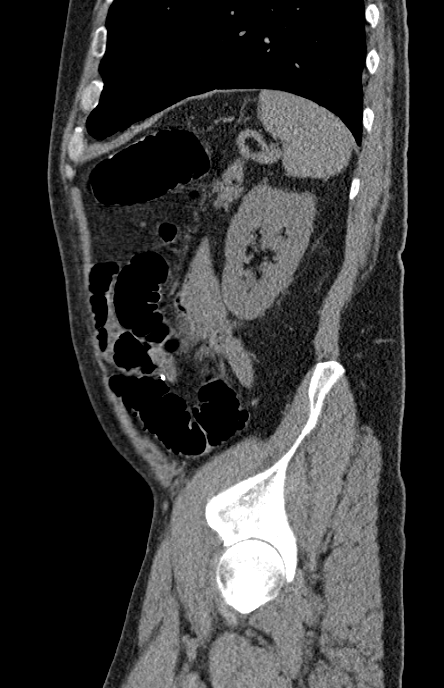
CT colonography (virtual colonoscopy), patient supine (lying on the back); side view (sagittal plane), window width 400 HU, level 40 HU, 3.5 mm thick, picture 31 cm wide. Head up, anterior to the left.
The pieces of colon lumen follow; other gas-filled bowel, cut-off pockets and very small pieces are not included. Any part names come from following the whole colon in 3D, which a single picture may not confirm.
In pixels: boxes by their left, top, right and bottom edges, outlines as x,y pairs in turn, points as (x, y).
The plane lies 9 cm left of the midline. 6 separate pieces of colon lumen.
Left colic (splenic) flexure running into the transverse colon at (l=92, t=132, r=206, b=202): 3.8 cm wide, filled with gas. Sigmoid colon at (l=114, t=377, r=124, b=393): 0.7 cm wide, no fluid. Descending colon at (l=115, t=254, r=164, b=335): 2.4 cm wide, no fluid. Sigmoid colon near the descending colon at outline (143,378,153,383,160,380,166,388,160,394,162,398,167,395,179,398,184,406,181,411,188,414,186,428,191,431,195,425,203,437,202,450,193,452,174,449,150,429,141,416,140,409,124,401,128,381): 2.6 cm wide, filled with gas. Descending colon at (l=161, t=226, r=173, b=239): 0.8 cm wide, gas only. Sigmoid-descending junction at outline (215,383,220,383,232,393,232,396,236,400,237,404,235,409,238,412,238,417,235,418,234,421,243,423,241,427,234,427,230,434,222,438,210,432,197,419,194,413,194,409,196,410,196,416,205,413,205,410,202,409,203,405,209,404,212,400,203,400,201,393,204,387): 2.2 cm wide, no fluid.